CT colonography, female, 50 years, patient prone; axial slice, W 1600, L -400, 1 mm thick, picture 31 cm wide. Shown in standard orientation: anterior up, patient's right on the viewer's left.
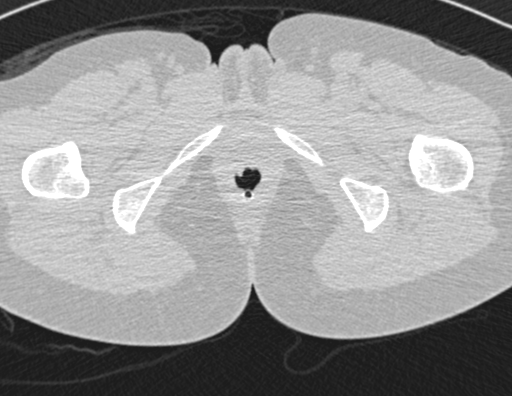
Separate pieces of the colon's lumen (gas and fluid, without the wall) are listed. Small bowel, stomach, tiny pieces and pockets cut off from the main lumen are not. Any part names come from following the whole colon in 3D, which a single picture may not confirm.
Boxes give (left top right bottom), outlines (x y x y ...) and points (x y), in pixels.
Height: about 18 cm below the iliac crests. The open lumen of the colon shows in one place.
Rectum, near the midline, at (236 169 259 189): 0.9 cm wide, filled with gas.